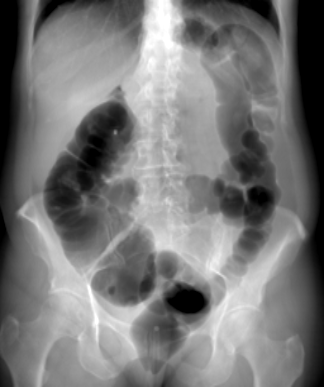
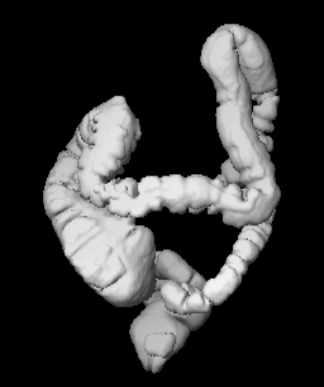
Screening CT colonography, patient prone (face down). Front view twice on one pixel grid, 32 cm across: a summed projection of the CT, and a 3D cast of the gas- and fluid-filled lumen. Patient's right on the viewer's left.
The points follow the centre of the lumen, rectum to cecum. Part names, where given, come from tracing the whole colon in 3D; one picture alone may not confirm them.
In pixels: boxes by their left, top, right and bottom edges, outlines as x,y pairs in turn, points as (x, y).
Rectum: (157, 364) to (170, 335) to (177, 313) to (194, 310).
Rectosigmoid region: (194, 310) to (178, 302) to (153, 284).
Sigmoid colon: (153, 284) to (161, 263) to (184, 276) to (199, 298) to (176, 293) to (183, 304) to (215, 295) to (238, 265) to (253, 241) to (258, 226).
Junction of the sigmoid and descending colon: (258, 226) to (260, 196) to (226, 203) to (223, 185).
Descending colon: (223, 185) to (251, 166) to (255, 130) to (269, 101) to (258, 71) to (255, 62).
Splenic flexure: (255, 62) to (227, 36) to (220, 65).
Transverse colon: (220, 65) to (234, 98) to (239, 137) to (257, 172) to (265, 205) to (231, 204) to (194, 191) to (158, 194) to (125, 199) to (94, 180) to (116, 149) to (122, 141).
Hepatic flexure: (122, 141) to (114, 116) to (105, 131).
Ascending colon: (105, 131) to (90, 161) to (68, 186) to (70, 214).
Cecum-ascending junction: (70, 214) to (92, 242).
Cecum: (92, 242) to (116, 271) to (121, 276).
The colon measures 157 cm along its middle. It holds 1,440 mL of gas and 70 mL of fluid. Most fluid lies in the transverse colon (40 mL). The lumen is widest in the cecum (5.0 cm). Above the top of the iliac crests, the splenic flexure rises 15 cm and the hepatic flexure 7 cm. The transverse colon reaches down to 2 cm below the top of the iliac crests.